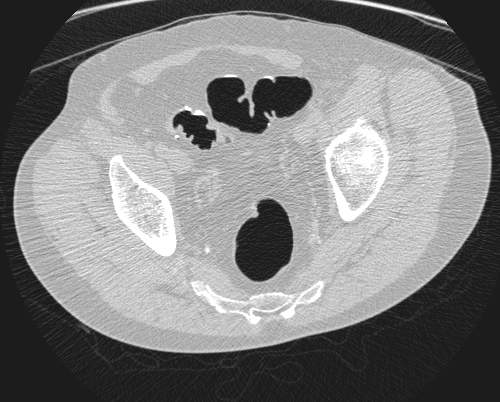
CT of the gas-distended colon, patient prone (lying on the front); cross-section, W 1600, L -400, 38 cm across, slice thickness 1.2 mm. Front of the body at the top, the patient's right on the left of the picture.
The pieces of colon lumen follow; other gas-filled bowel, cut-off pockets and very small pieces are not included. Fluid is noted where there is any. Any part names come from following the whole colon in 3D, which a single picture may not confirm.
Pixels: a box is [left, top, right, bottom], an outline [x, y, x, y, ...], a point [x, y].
Height: about 12 cm below the iliac crests. 3 separate pieces of colon lumen.
| Part | Side | Place | Width | Content |
| --- | --- | --- | --- | --- |
| sigmoid colon | near the midline | outline [185, 107, 189, 107, 193, 111, 201, 111, 207, 121, 204, 125, 205, 128, 214, 132, 215, 138, 209, 140, 211, 141, 208, 148, 201, 148, 198, 143, 193, 143, 192, 141, 194, 135, 192, 133, 187, 136, 187, 133, 184, 131, 184, 127, 181, 123, 174, 126, 174, 118] | 1.7 cm | about 10% fluid, tagged (880 HU), up to 7 mm deep, fluid at [183, 107, 203, 115] |
| sigmoid colon | near the midline | outline [277, 77, 297, 77, 309, 84, 309, 98, 291, 114, 277, 116, 271, 109, 270, 115, 264, 110, 262, 113, 268, 121, 260, 132, 241, 130, 213, 116, 207, 88, 215, 79, 237, 78, 242, 82, 243, 93, 236, 100, 238, 103, 247, 100, 248, 115, 252, 118, 255, 114, 252, 96, 257, 82, 268, 79, 274, 83] | 2.7 cm | gas, with bright residue at its wall |
| rectum near the sigmoid colon | - | [236, 200, 292, 280] | 4.1 cm | gas |